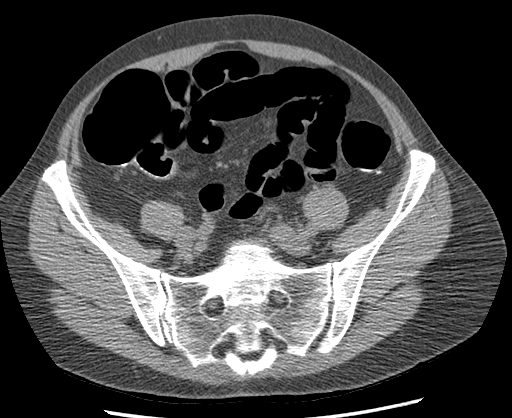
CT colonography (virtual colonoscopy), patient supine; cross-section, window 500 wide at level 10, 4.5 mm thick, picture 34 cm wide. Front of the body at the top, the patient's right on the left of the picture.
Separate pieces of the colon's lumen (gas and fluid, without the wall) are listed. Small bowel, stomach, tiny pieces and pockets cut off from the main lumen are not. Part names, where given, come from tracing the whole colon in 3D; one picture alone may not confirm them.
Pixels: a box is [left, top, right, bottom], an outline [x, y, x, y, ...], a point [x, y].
The slice lies about 6 cm below the iliac crests. Colon lumen: 3 pieces.
1. Cecum near the ascending colon, on the patient's right: [84, 70, 167, 163]; 4.1 cm wide; gas-filled, no fluid.
2. Cecum, on the patient's right: [171, 112, 182, 137]; 0.4 cm wide; gas only.
3. Sigmoid-descending junction, on the patient's left: [343, 122, 388, 167]; 2.4 cm wide; filled with gas.